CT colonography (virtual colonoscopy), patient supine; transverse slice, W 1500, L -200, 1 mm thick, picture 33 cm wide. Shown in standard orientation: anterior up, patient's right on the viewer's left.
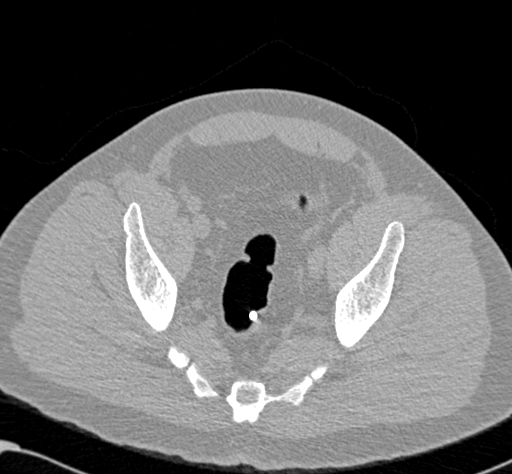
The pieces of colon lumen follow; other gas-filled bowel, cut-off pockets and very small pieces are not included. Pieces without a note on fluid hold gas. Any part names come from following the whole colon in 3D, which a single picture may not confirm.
Positions are pixels; a box gives two corners and an outline is an SVG path.
Height: about 9 cm below the top of the iliac crests. The open lumen of the colon shows in one place.
1. Rectum near the sigmoid colon, near the midline: outline M259 235H267L274 242L272 262L265 266V270L271 275L266 300L257 309L249 307L250 323L246 328L236 329L225 318L224 289L230 270L239 262H250L251 257L246 252V247Z; 2.7 cm wide; gas-filled; some tagged residue lies along the wall.